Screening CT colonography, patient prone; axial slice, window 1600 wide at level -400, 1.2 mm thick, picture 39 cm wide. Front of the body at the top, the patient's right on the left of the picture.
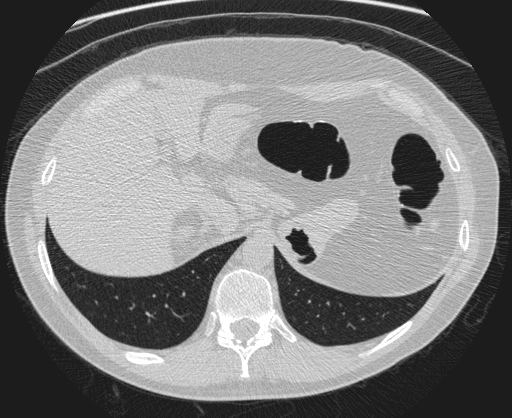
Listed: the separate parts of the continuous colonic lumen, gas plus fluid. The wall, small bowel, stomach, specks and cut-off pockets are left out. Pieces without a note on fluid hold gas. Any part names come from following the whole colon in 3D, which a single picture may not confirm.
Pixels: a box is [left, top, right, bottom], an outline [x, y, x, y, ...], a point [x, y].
Height: about 18 cm above the top of the iliac crests. 3 separate pieces of colon lumen.
1. Colonic loop, on the patient's left: [258, 122, 348, 180]; 3.6 cm wide.
2. Colonic loop, on the patient's left: [392, 134, 442, 208]; 3.2 cm wide.
3. Colonic loop, on the patient's left: [401, 209, 420, 222]; 0.8 cm wide.